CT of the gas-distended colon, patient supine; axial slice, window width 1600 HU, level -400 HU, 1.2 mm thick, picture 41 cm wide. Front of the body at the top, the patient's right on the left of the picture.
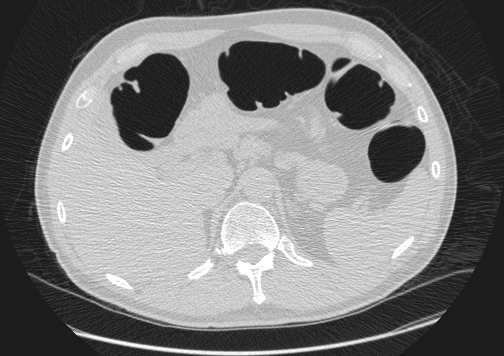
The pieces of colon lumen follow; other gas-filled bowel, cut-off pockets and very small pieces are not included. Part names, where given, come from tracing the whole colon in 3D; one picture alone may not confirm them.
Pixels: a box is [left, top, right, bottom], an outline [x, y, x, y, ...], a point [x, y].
The slice lies about 15 cm above the top of the iliac crests. 5 separate pieces of colon lumen.
| Part | Side | Place | Width | Content |
| --- | --- | --- | --- | --- |
| colonic loop | on the patient's right | [111, 54, 188, 150] | 4.0 cm | gas-filled, no fluid |
| colonic loop | near the midline | [219, 41, 324, 110] | 4.8 cm | gas only |
| colonic loop | on the patient's left | [325, 65, 394, 128] | 3.8 cm | gas only |
| colonic loop | on the patient's left | [332, 59, 349, 70] | 0.7 cm | gas-filled, no fluid |
| colonic loop | on the patient's left | [368, 126, 424, 181] | 4.0 cm | no fluid |